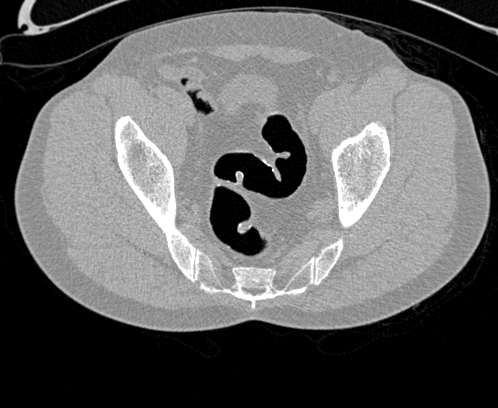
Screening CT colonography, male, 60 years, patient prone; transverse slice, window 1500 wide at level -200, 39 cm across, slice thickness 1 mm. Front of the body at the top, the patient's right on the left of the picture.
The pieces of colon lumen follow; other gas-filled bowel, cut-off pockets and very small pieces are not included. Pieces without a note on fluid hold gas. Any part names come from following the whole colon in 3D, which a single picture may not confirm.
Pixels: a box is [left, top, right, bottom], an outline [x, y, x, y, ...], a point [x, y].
Level: about 11 cm below the top of the iliac crests. The open lumen of the colon shows in 2 places.
| Part | Side | Place | Width | Content |
| --- | --- | --- | --- | --- |
| rectum near the sigmoid colon | near the midline | outline [218, 187, 224, 187, 236, 193, 247, 204, 249, 216, 237, 223, 236, 231, 243, 235, 252, 227, 255, 229, 263, 244, 258, 252, 245, 254, 238, 251, 215, 233, 210, 217, 215, 191] | 2.6 cm | gas, with bright residue at its wall |
| sigmoid colon near the rectum | near the midline | outline [276, 115, 287, 120, 300, 140, 306, 158, 301, 180, 291, 193, 274, 197, 248, 189, 243, 185, 244, 173, 239, 169, 234, 172, 235, 181, 215, 174, 215, 166, 222, 156, 252, 154, 270, 167, 275, 179, 281, 182, 276, 160, 286, 160, 291, 153, 288, 150, 276, 152, 262, 134, 268, 118] | 2.2 cm | gas-filled; some tagged residue lies along the wall |